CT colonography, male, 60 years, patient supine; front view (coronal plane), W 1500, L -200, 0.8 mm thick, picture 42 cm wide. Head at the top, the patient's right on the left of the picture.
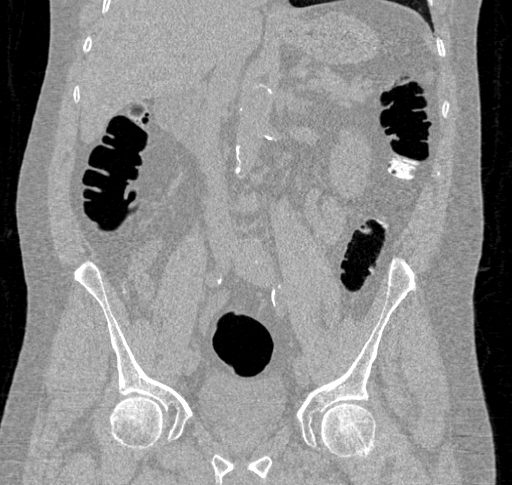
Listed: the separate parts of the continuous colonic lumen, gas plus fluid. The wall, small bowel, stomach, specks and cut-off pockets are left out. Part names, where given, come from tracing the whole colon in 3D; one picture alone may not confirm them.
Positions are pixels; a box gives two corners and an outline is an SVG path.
Colon lumen: 5 pieces.
Ascending colon near the cecum, on the patient's right, at outline M117 116H123L137 126L146 134V139L137 152L140 164L133 166L137 170L136 177L125 181L122 198L126 200L129 193L134 192V198L126 206L128 211L114 228L104 229L88 216L84 206L85 202L91 201L84 196L85 190L100 193L102 189L84 183L83 178L87 170L106 177L110 175L107 170L89 164V159L99 145L115 148L103 138H115L107 128Z: 2.9 cm wide, no fluid. Rectosigmoid region, near the midline, at x1=213 y1=313 x2=272 y2=376: 4.1 cm wide, no fluid. Junction of the sigmoid and descending colon, on the patient's left, at outline M377 220L386 222L381 245L376 249L379 251L373 252L375 259L368 264L366 268L368 274L362 276L363 280L359 288L349 289L341 279L342 274L346 272L341 265L348 258L345 257L349 254L347 253L348 245L349 243L353 245L356 242L352 240L353 235L357 234L355 231L360 232V228L367 225V222H376Z: 2.1 cm wide, under 5% fluid, contrast-tagged, about 240 HU, fluid at x1=377 y1=220 x2=386 y2=229. Descending colon, on the patient's left, at x1=381 y1=82 x2=430 y2=159: 2.4 cm wide, gas only. Descending colon, on the patient's left, at x1=389 y1=158 x2=416 y2=179: 1.8 cm wide, filled with fluid, contrast-tagged, about 540 HU.